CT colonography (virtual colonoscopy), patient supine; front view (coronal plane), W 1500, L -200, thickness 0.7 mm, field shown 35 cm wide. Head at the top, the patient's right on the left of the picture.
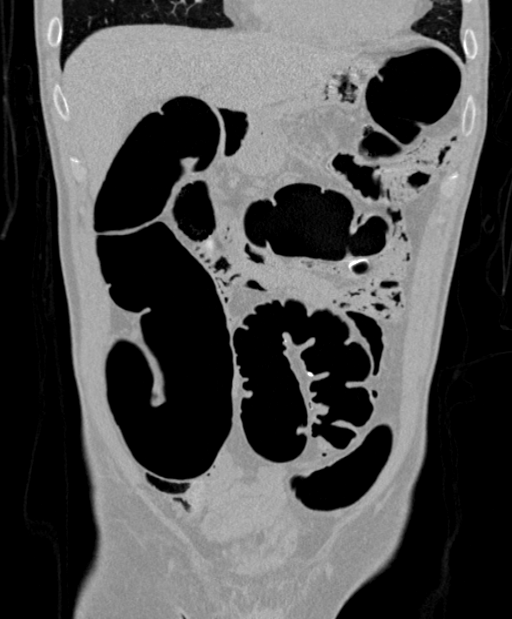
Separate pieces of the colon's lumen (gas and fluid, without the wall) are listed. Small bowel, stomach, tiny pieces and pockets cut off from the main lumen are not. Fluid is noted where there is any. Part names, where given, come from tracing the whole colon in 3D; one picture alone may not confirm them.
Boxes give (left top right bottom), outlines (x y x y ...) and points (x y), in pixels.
8 separate pieces of colon lumen.
| Part | Side | Place | Width |
| --- | --- | --- | --- |
| right colic (hepatic) flexure running into the ascending colon | on the patient's right | outline (185 96 205 103 216 117 219 133 212 159 206 167 196 170 198 156 180 158 178 179 160 213 152 219 133 227 98 232 95 204 119 150 144 117 151 113 163 115 165 103) | 4.4 cm |
| stretch from the ascending colon to the cecum | on the patient's right | (97 222 232 478) | 5.4 cm |
| transverse colon near the right colic (hepatic) flexure | on the patient's right | (173 181 214 240) | 2.5 cm |
| sigmoid colon | near the midline | outline (274 301 283 308 298 302 307 317 328 311 346 325 343 344 359 344 368 357 363 380 344 383 367 392 368 418 360 425 342 418 329 424 354 433 344 448 312 435 312 425 322 423 317 416 330 408 313 401 317 392 310 389 330 372 314 374 301 357 316 338 295 343 286 330 281 353 306 412 306 424 295 429 305 437 303 448 287 461 273 461 248 441 241 406 253 391 243 387 249 378 240 373 233 338 238 328 249 329 244 319 256 315 259 305) | 3.8 cm |
| transverse colon | on the patient's left | (245 183 386 260) | 4.5 cm |
| sigmoid colon | on the patient's left | outline (381 425 390 431 390 449 374 481 361 496 352 503 326 510 313 509 302 502 292 486 294 478 307 478 350 455 372 430) | 2.9 cm |
| transverse colon near the splenic flexure | on the patient's left | outline (366 130 368 134 370 133 370 130 371 132 379 133 387 137 399 149 398 151 390 155 369 155 368 149 362 147 362 142 368 135 364 134) | 1.5 cm |
| splenic flexure running into the transverse colon | on the patient's left | (366 48 460 143) | 4.7 cm |